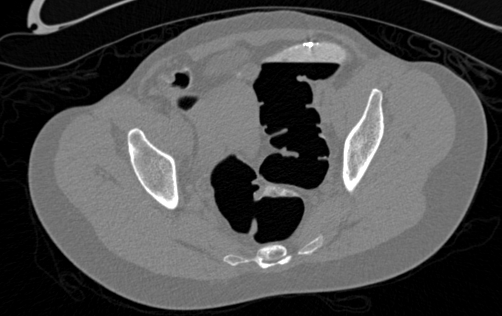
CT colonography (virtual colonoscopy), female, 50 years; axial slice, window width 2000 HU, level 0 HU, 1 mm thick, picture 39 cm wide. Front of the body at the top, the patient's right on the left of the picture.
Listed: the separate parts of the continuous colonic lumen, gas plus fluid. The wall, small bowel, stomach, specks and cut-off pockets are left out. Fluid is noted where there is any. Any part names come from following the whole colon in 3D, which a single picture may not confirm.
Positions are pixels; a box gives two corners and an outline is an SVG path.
Position: prone (face down), as the fluid layers on the front side.
Level: about 9 cm below the top of the iliac crests. The open lumen of the colon shows in 3 places.
1. Rectosigmoid region, near the midline: outline M230 156L254 172L255 178L250 181L258 186L252 192L254 202L264 197L299 198L302 201L300 220L287 237L259 242L254 237L258 231L254 216L248 230L242 232L235 230L221 212L211 177L218 164Z; 3.1 cm wide.
2. Sigmoid colon, near the midline: outline M322 41L342 46V62L324 78L298 74L295 79L310 88L311 101L304 107L318 114L317 136L324 140L328 154L316 159L327 161V169L315 187L270 181L259 172L268 156L297 158L299 153L270 142L286 133L287 127L268 133L267 124H261L260 107L264 102L258 100L253 85L262 70L263 58L289 46Z; 3.3 cm wide; fluid fills about 15%, contrast-tagged, about 360 HU, up to 19 mm deep, fluid at x1=263 y1=41 x2=342 y2=64.
3. Rectosigmoid region, near the midline: x1=278 y1=189 x2=294 y2=196; 0.6 cm wide; filled with fluid, tagged bright, near 280 HU.